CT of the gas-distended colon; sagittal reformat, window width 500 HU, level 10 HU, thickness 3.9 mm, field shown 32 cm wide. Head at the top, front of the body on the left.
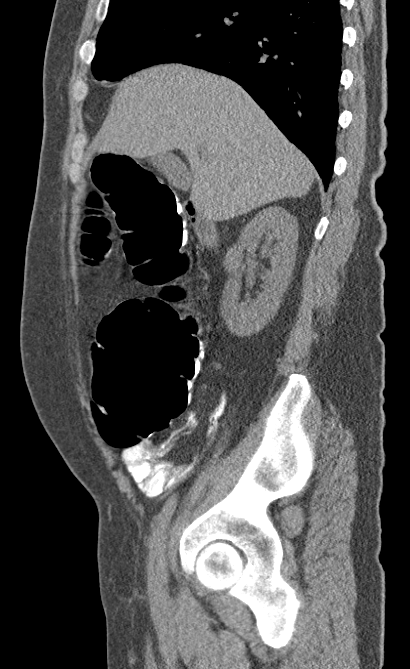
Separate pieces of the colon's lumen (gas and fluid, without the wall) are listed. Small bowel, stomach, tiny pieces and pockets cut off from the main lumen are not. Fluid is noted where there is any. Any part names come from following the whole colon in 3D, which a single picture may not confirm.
In pixels: boxes by their left, top, right and bottom edges, outlines as x,y pairs in turn, points as (x, y).
The fluid lies against the back wall of the bowel, so the patient is supine (face up).
The plane lies 7 cm right of the midline. The open lumen of the colon shows in 5 places.
| Part | Place | Width | Content |
| --- | --- | --- | --- |
| transverse colon near the right colic (hepatic) flexure | (l=83, t=235, r=109, b=258) | 1.6 cm | gas |
| transverse colon near the right colic (hepatic) flexure | (l=84, t=217, r=107, b=234) | 1.2 cm | gas |
| right colic (hepatic) flexure running into the ascending colon | outline (105,155,129,158,172,194,186,239,176,250,185,261,184,267,171,279,151,284,136,276,136,268,159,257,154,254,134,263,128,260,123,236,136,234,138,228,119,225,109,201,111,191,102,191,92,176,95,160) | 4.1 cm | under 5% fluid, contrast-tagged, about 740 HU, up to 5 mm deep, fluid at (l=181, t=231, r=186, b=245) |
| stretch from the ascending colon to the cecum | (l=92, t=299, r=203, b=446) | 6.5 cm | under 5% fluid, contrast-tagged, about 340 HU, up to 9 mm deep, fluid at (l=192, t=345, r=203, b=375) and (l=186, t=382, r=191, b=400) |
| ascending colon | (l=163, t=289, r=179, b=299) | 0.7 cm | gas |